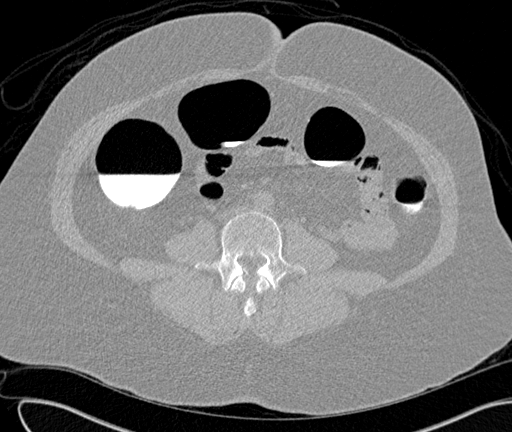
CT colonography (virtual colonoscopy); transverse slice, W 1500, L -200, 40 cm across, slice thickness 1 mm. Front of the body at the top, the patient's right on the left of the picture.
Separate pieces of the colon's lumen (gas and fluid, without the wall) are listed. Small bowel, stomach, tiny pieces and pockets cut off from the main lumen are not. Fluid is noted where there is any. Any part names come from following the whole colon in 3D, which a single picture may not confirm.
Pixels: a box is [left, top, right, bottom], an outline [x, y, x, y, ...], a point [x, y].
The fluid lies against the back wall of the bowel, so the patient is supine.
Level: about 3 cm above the iliac crests. Colon lumen: 4 pieces.
Ascending colon, on the patient's right, at [96, 119, 181, 208]: 6.3 cm wide, fluid fills about 35%, contrast-tagged, about 840 HU, up to 29 mm deep, fluid at [100, 172, 178, 208]. Transverse colon, near the midline, at [178, 80, 269, 148]: 4.8 cm wide, a little fluid, contrast-tagged, about 1080 HU, up to 4 mm deep, fluid at [224, 141, 241, 145]. Transverse colon, on the patient's left, at [304, 107, 364, 166]: 4.2 cm wide, 5% of it is fluid, tagged (840 HU), up to 5 mm deep, fluid at [312, 160, 347, 166]. Descending colon, on the patient's left, at [396, 179, 425, 213]: 2.0 cm wide, fluid fills about 25%, tagged (460 HU), up to 11 mm deep, fluid at [401, 200, 421, 213].